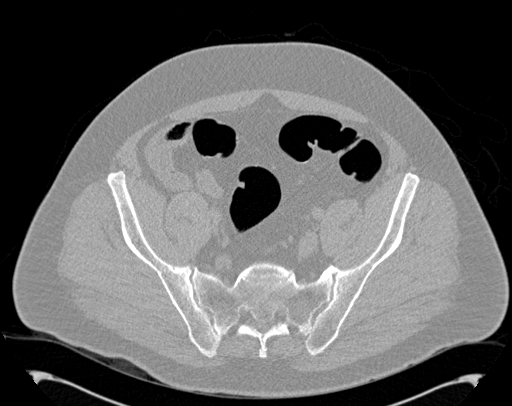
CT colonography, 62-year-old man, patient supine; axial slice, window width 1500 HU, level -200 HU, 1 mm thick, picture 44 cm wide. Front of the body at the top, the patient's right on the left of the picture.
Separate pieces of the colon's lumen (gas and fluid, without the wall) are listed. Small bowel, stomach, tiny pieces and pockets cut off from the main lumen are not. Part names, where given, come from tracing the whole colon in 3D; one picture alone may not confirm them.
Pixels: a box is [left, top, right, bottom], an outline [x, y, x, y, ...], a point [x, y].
Level: about 8 cm below the iliac crests. 4 separate pieces of colon lumen.
Sigmoid colon, on the patient's right, at [193, 119, 234, 156]: 2.7 cm wide, filled with gas. Sigmoid colon, near the midline, at [230, 167, 280, 230]: 3.1 cm wide, no fluid. Sigmoid colon, on the patient's left, at [279, 116, 355, 160]: 2.4 cm wide, gas-filled, no fluid. Sigmoid colon, on the patient's left, at [340, 140, 380, 180]: 2.6 cm wide, no fluid.